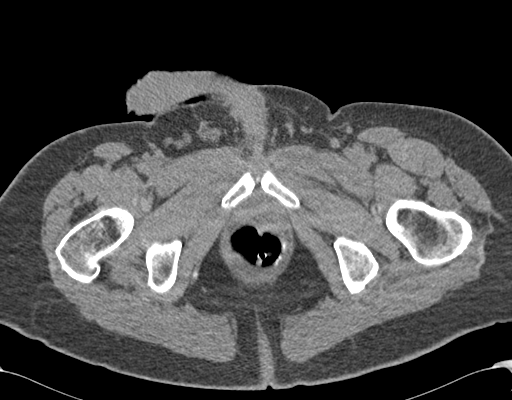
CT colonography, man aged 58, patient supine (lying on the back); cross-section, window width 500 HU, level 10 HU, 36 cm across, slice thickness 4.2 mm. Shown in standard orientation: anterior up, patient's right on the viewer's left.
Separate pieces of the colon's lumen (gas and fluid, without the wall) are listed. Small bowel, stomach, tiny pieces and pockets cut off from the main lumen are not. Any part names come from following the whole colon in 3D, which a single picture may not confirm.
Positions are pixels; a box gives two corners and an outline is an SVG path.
Height: about 18 cm below the top of the iliac crests. Colon lumen: one piece.
1. Rectum, near the midline: outline M245 230H254L259 239H261L264 235H268L275 239L279 247L276 256L270 261L264 262L267 258L270 260L274 256L272 249L267 247L259 249L255 255L254 260H252L237 247L234 239L236 235Z; 1.5 cm wide; filled with gas.